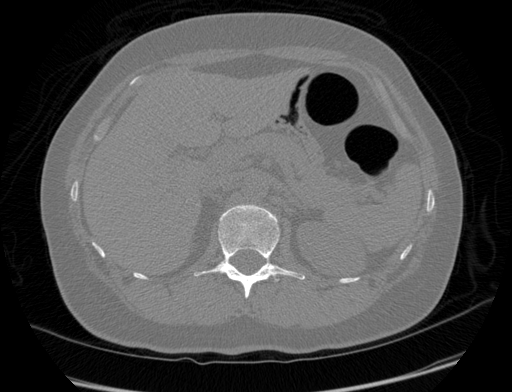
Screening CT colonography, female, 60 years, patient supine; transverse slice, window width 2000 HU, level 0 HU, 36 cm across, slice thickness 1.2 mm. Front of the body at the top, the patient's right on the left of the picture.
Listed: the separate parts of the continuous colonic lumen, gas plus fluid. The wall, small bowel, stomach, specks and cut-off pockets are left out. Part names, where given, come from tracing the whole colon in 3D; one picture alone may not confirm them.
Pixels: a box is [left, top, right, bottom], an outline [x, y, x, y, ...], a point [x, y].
Level: about 12 cm above the iliac crests. The open lumen of the colon shows in 2 places.
Transverse colon near the left colic (splenic) flexure, on the patient's left, at [306, 73, 357, 124]: 3.4 cm wide, filled with gas. Descending colon near the left colic (splenic) flexure, on the patient's left, at [345, 125, 397, 173]: 2.9 cm wide, gas-filled, no fluid.